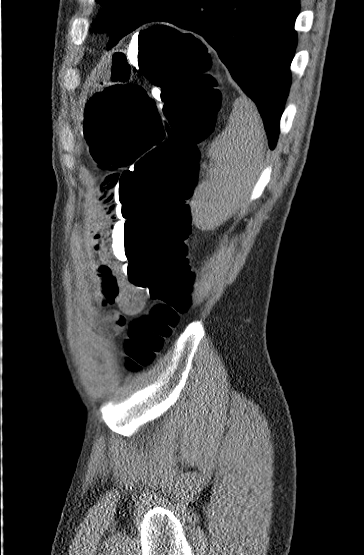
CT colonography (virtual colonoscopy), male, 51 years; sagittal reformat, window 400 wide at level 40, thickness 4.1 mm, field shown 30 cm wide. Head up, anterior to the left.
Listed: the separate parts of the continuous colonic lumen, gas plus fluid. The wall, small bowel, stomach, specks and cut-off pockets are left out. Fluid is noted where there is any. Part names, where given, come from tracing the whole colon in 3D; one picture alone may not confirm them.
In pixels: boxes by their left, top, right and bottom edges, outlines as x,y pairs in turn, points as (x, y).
Patient prone: fluid settles along the anterior wall.
The plane lies 11 cm left of the midline. Colon lumen: 7 pieces.
1. Transverse colon: (l=82, t=85, r=163, b=165); 5.3 cm wide.
2. Descending colon: (l=113, t=142, r=197, b=309); 5.4 cm wide; fluid fills about 5%, tagged bright, near 1050 HU, fluid at (l=113, t=186, r=129, b=274).
3. Left colic (splenic) flexure running into the transverse colon: outline (156,27,191,35,206,50,200,60,209,58,209,65,202,70,174,72,187,77,211,77,215,84,204,87,219,93,212,129,197,141,178,137,164,111,166,102,153,94,155,88,163,87,129,59,133,35); 4.0 cm wide; 5% of it is fluid, tagged bright, near 1120 HU, up to 11 mm deep, fluid at (l=128, t=33, r=140, b=68) and (l=153, t=88, r=162, b=98).
4. Junction of the sigmoid and descending colon: outline (130,341,135,343,143,350,151,353,152,354,150,358,141,362,132,357,128,351); 1.1 cm wide.
5. Junction of the sigmoid and descending colon: outline (137,324,141,324,150,333,160,338,161,340,156,350,149,348,141,342,132,338,131,336,133,330); 1.2 cm wide.
6. Junction of the sigmoid and descending colon: outline (146,317,151,318,165,325,169,331,165,335,157,332,141,320); 0.8 cm wide.
7. Junction of the sigmoid and descending colon: (l=152, t=305, r=175, b=324); 1.2 cm wide.